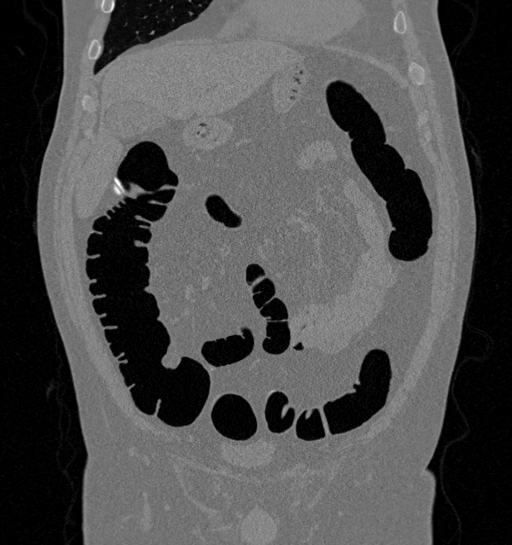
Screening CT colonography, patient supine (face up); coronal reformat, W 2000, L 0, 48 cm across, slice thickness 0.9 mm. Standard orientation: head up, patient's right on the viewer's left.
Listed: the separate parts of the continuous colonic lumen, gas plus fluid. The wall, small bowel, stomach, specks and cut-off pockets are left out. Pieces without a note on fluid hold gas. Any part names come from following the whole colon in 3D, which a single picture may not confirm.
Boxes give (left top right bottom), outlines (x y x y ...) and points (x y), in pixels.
Colon lumen: 6 pieces.
| Part | Side | Place | Width | Content |
| --- | --- | --- | --- | --- |
| stretch from the ascending colon to the cecum | on the patient's right | outline (140 142 156 144 177 178 175 185 155 190 174 190 167 202 147 200 165 206 160 217 133 216 149 223 138 227 150 233 147 242 134 239 133 245 146 248 148 284 142 289 155 299 156 320 169 339 161 365 172 370 187 357 208 375 205 401 186 425 170 425 158 416 159 397 152 414 136 405 130 390 136 384 127 385 120 369 128 362 119 360 125 352 115 356 105 334 118 326 104 326 100 319 107 313 97 313 93 305 107 295 90 291 97 279 86 269 88 259 101 255 87 252 90 235 103 234 93 228 95 221 109 220 107 212 121 208 126 198 155 193 131 181 127 188 118 176) | 4.7 cm | gas-filled; some tagged residue lies along the wall |
| sigmoid colon | near the midline | (212 394 256 439) | 3.8 cm | gas |
| sigmoid colon | near the midline | (265 392 293 431) | 1.5 cm | gas |
| sigmoid colon | on the patient's left | (296 409 324 439) | 2.0 cm | gas |
| sigmoid colon | on the patient's left | outline (373 350 384 351 388 358 390 378 384 403 360 425 332 433 324 411 325 404 357 391 354 385 361 385 359 377 362 364) | 3.1 cm | gas |
| descending colon near the splenic flexure | on the patient's left | outline (337 81 348 84 367 102 382 126 383 144 393 148 402 159 403 168 414 171 419 178 430 210 431 233 426 250 413 259 395 257 390 251 390 235 396 228 387 201 357 163 349 131 341 128 330 112 327 90) | 3.8 cm | gas |